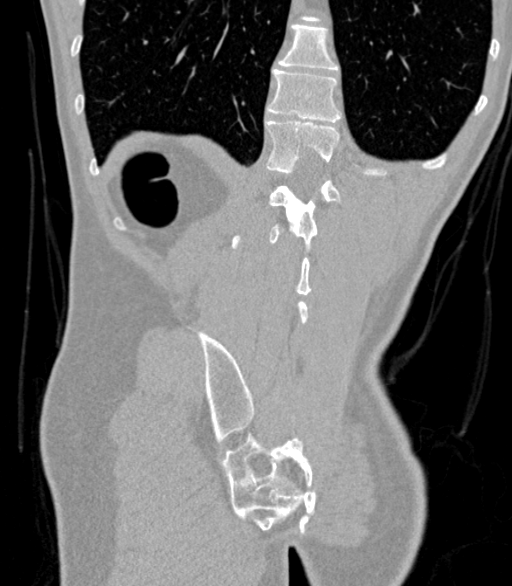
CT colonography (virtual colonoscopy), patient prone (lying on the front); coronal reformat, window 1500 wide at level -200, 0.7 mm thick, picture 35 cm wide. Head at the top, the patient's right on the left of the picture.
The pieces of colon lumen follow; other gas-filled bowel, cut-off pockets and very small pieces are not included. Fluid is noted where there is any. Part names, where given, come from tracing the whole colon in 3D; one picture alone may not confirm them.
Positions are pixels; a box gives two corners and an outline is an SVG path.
The open lumen of the colon shows in one place.
Ascending colon near the right colic (hepatic) flexure, on the patient's right, at x1=122 y1=153 x2=177 y2=226: 3.0 cm wide.